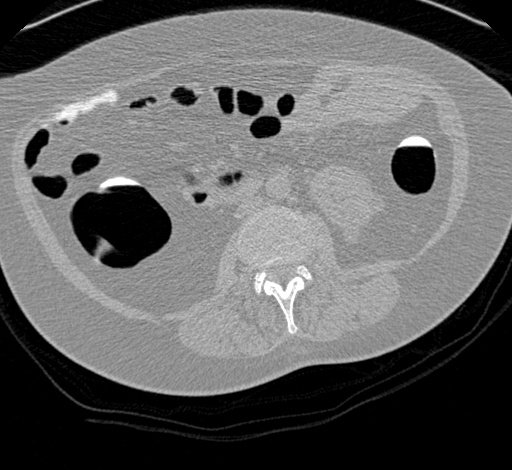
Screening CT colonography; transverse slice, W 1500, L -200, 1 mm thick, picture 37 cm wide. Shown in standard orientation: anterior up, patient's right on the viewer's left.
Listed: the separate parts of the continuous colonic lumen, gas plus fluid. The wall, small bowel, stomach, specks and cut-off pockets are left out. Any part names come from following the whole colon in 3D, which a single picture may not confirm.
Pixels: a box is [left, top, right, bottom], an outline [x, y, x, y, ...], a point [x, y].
Position: prone (face down), as the fluid layers on the front side.
Height: about 6 cm above the top of the iliac crests. 2 separate pieces of colon lumen.
1. Loop of colon, on the patient's right: [72, 178, 170, 267]; 4.5 cm wide; about 5% fluid, contrast-tagged, about 830 HU, fluid at [98, 178, 137, 193].
2. Loop of colon, on the patient's left: [392, 137, 434, 193]; 3.0 cm wide; fluid fills about 15%, contrast-tagged, about 850 HU, up to 9 mm deep, fluid at [400, 137, 429, 148].